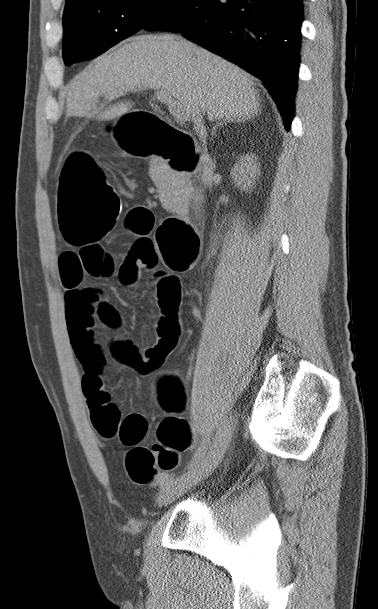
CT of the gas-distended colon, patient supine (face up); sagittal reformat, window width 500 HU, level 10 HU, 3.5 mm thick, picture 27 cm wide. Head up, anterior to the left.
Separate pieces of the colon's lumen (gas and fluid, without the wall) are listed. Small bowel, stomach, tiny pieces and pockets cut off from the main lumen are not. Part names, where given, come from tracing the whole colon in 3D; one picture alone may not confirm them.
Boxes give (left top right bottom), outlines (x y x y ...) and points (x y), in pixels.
The plane lies 4 cm right of the midline. 2 separate pieces of colon lumen.
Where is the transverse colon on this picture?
(58 154 120 244), 3.9 cm wide, gas only.
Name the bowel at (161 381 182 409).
Sigmoid colon, 1.4 cm wide, filled with gas.